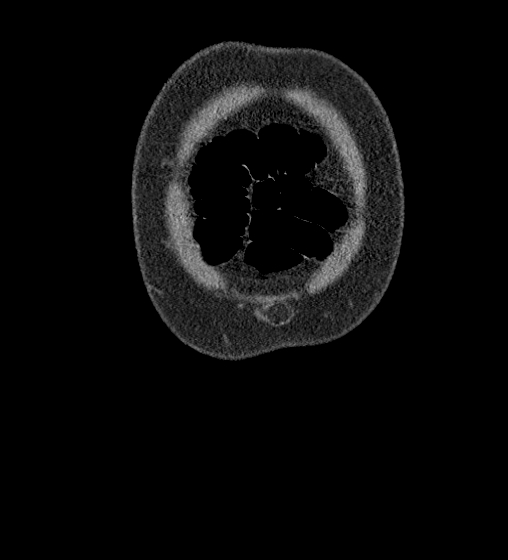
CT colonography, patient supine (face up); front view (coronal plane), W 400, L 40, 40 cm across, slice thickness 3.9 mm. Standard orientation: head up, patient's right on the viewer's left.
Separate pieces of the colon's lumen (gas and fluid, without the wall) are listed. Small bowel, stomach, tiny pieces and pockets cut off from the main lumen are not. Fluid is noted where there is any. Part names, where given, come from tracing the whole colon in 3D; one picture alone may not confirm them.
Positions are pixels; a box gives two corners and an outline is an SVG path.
Colon lumen: one piece.
1. Transverse colon, across the midline: outline M273 128L316 140L321 148L319 158L314 157L313 164L303 172L292 174L284 166L280 172L277 165L273 173L266 170L264 177L254 176L250 167L240 162L249 178L246 185H237L245 190L241 197L247 201V210L242 213L246 222L241 233H234L239 245L225 258L213 260L197 234L199 219H209L197 210V202L205 200L194 194L191 181L195 167L200 165L198 158L216 139L245 133L259 142L260 134Z; 3.5 cm wide.